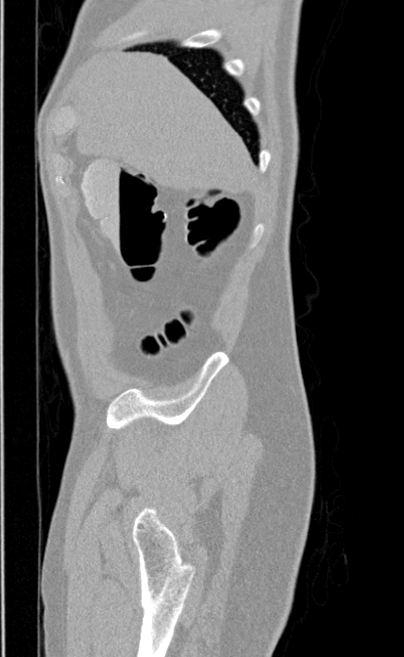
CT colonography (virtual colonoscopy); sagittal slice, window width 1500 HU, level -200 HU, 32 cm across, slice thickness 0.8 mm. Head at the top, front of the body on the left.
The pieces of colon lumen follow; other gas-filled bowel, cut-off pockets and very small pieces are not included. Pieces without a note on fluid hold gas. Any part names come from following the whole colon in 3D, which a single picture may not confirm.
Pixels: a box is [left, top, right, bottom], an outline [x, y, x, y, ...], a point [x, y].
The fluid lies against the front wall of the bowel, so the patient is prone.
The plane lies 13 cm right of the midline. 5 separate pieces of colon lumen.
Colon at [85, 165, 164, 265]: 4.6 cm wide, about 40% fluid, about 140 HU, up to 29 mm deep, fluid at [85, 165, 121, 253]. Colon at [131, 267, 154, 280]: 1.0 cm wide. Colon at [142, 337, 158, 352]: 1.1 cm wide. Colon at [166, 320, 184, 341]: 1.3 cm wide. Colon at outline [224, 198, 233, 201, 238, 207, 238, 220, 231, 232, 220, 239, 212, 250, 203, 254, 197, 248, 205, 244, 207, 241, 205, 238, 194, 244, 190, 244, 188, 241, 191, 230, 188, 225, 199, 217, 197, 215, 189, 217, 188, 213, 200, 205, 212, 208]: 2.6 cm wide.